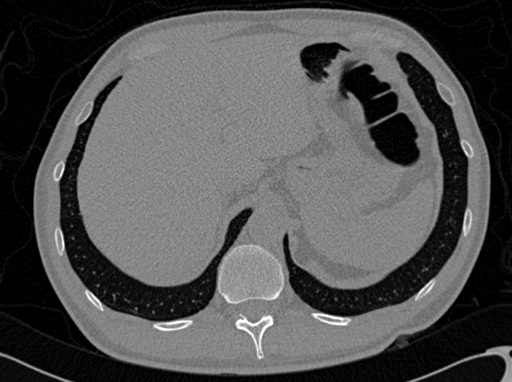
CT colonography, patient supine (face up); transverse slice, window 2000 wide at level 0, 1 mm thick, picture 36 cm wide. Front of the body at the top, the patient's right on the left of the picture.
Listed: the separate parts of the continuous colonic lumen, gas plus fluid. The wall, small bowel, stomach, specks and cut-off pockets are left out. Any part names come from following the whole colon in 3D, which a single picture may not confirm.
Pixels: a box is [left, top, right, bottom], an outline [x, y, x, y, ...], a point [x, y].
Height: about 15 cm above the iliac crests. The open lumen of the colon shows in 2 places.
1. Splenic flexure running into the transverse colon, on the patient's left: outline [363, 65, 368, 65, 372, 69, 368, 73, 374, 76, 380, 84, 386, 83, 389, 86, 388, 89, 373, 95, 371, 99, 379, 98, 391, 92, 396, 96, 394, 111, 372, 122, 368, 122, 364, 106, 355, 94, 343, 88, 345, 96, 341, 90, 343, 83, 341, 80, 344, 73]; 1.8 cm wide; no fluid.
2. Splenic flexure, on the patient's left: [370, 113, 418, 164]; 2.7 cm wide; filled with gas.